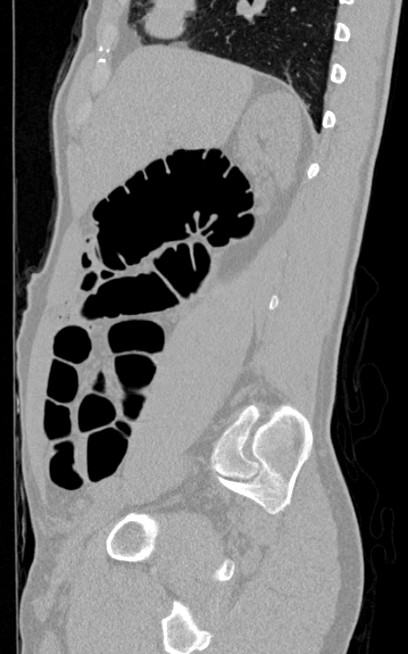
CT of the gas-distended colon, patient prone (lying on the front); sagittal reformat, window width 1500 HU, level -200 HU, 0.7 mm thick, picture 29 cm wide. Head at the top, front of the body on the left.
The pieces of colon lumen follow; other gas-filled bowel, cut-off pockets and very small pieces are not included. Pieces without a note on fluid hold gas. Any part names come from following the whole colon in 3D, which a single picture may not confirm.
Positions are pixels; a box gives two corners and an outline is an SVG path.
The plane lies 4 cm right of the midline. Colon lumen: 2 pieces.
1. Loop of colon: outline M181 149H202V159L219 150L228 160L224 179L237 167L252 204L236 216L251 215L250 230L214 246L207 238L214 231L202 232L218 214L211 213L200 228L196 209L195 231L185 222L188 236L163 241L137 263L128 264L117 252L124 269H112L103 262L95 208L119 187L129 194L126 182L137 172L146 181L145 169L156 160L170 174L166 159Z; 4.4 cm wide.
2. Loop of colon: outline M181 243H184L188 248L194 272L197 270L194 256L195 243H200L209 259L207 272L195 290L190 291L187 296L180 294L154 263V260L158 259L168 248L176 251Z; 2.1 cm wide.